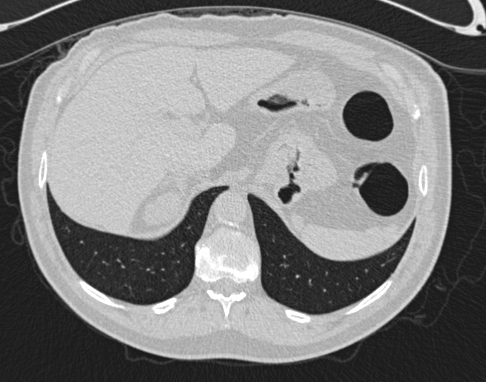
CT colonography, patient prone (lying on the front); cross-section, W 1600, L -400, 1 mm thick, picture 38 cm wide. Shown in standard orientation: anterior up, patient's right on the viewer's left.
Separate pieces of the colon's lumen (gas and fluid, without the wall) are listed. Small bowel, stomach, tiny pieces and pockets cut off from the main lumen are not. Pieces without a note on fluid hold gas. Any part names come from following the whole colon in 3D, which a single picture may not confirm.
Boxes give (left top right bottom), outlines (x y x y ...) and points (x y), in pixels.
The slice lies about 16 cm above the iliac crests. Colon lumen: 2 pieces.
Transverse colon near the splenic flexure, on the patient's left, at (343 92 392 140): 3.5 cm wide. Descending colon near the splenic flexure, on the patient's left, at (355 163 407 215): 3.4 cm wide.